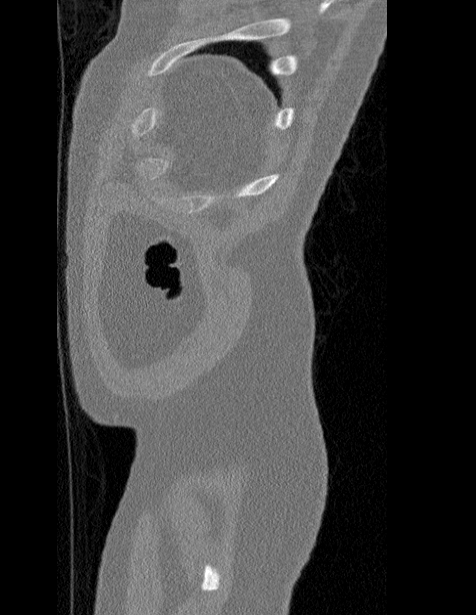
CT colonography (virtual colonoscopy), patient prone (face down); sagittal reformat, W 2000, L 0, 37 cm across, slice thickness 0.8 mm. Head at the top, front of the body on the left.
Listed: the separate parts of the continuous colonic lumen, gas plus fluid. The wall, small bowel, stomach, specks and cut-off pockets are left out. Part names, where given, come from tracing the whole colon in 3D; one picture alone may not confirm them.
In pixels: boxes by their left, top, right and bottom edges, outlines as x,y pairs in turn, points as (x, y).
The plane lies 15 cm left of the midline. The open lumen of the colon shows in one place.
1. Descending colon: (l=146, t=243, r=180, b=297); 1.8 cm wide; filled with gas.